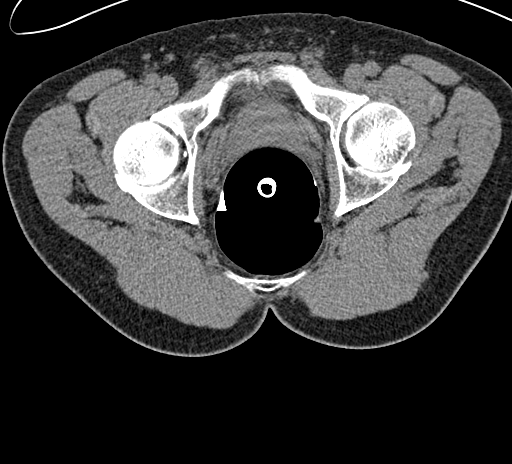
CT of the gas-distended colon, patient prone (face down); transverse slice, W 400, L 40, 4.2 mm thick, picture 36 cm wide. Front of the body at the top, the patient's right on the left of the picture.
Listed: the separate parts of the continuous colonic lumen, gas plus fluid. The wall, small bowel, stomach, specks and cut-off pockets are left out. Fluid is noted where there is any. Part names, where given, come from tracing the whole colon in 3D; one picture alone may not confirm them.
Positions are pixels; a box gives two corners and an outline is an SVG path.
Level: about 12 cm below the top of the iliac crests. Colon lumen: one piece.
1. Rectum, near the midline: x1=216 y1=150 x2=321 y2=273 (less an island that is not lumen, at outline M264 175H270L277 181L276 193L270 199L262 198L255 189L257 181Z); 5.2 cm wide; a little fluid, tagged (2100 HU), up to 8 mm deep, fluid at x1=217 y1=201 x2=226 y2=212.